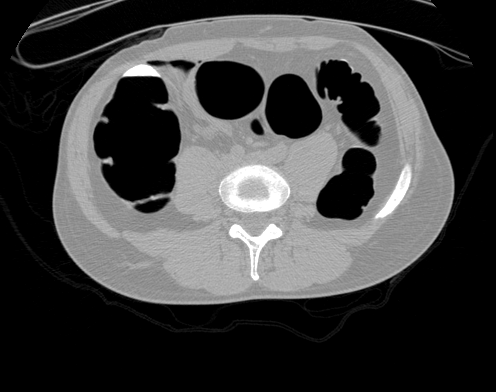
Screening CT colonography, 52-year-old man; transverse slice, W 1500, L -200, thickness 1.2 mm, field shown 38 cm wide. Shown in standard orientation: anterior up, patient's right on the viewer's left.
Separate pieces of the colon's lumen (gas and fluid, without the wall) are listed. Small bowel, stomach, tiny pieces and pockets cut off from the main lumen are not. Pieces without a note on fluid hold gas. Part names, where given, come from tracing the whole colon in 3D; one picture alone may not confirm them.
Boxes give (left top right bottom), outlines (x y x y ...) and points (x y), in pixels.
Patient prone: fluid settles along the anterior wall.
The slice lies at the iliac crests. Colon lumen: 7 pieces.
| Part | Side | Place | Width | Content |
| --- | --- | --- | --- | --- |
| ascending colon near the cecum | on the patient's right | (94 65 180 200) | 5.2 cm | fluid fills about 5%, tagged bright, near 1420 HU, up to 10 mm deep, fluid at (122 65 158 77) |
| ascending colon | on the patient's right | outline (162 199 167 199 167 201 157 210 145 212 136 208 137 205) | 0.8 cm | gas |
| sigmoid colon | near the midline | (196 61 263 118) | 4.4 cm | gas |
| sigmoid colon | near the midline | (252 120 262 133) | 0.6 cm | gas |
| sigmoid colon | on the patient's left | (266 74 321 137) | 3.9 cm | gas |
| sigmoid colon | on the patient's left | outline (330 60 345 62 351 74 358 73 359 81 371 87 379 108 366 121 373 121 373 125 379 129 374 144 364 141 343 121 343 114 338 109 338 105 343 102 340 95 331 99 326 86 323 87 324 96 319 94 317 75 322 62 327 64) | 2.6 cm | gas |
| descending colon near the sigmoid colon | on the patient's left | outline (354 148 365 150 374 158 374 170 368 175 372 181 373 193 366 204 360 206 361 212 351 219 325 216 317 207 319 194 334 176 345 170 343 157 348 150) | 3.1 cm | gas |
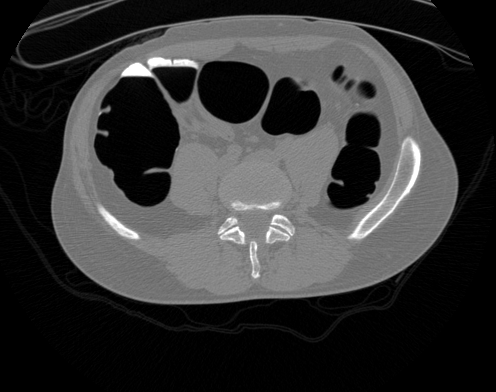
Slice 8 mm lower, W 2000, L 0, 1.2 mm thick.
Colon lumen: 5 pieces.
| Part | Side | Place | Width | Content |
| --- | --- | --- | --- | --- |
| stretch from the ascending colon to the cecum | on the patient's right | outline (151 57 190 60 198 68 188 97 181 101 174 99 150 70 150 78 175 119 179 138 168 167 153 166 142 172 163 172 169 176 164 198 143 205 131 200 118 186 113 169 102 163 94 146 97 134 109 135 108 130 98 128 99 117 111 110 109 104 101 107 104 98 126 67 132 63 145 64) | 5.2 cm | about 10% fluid, tagged (1190 HU), fluid at (121 57 198 78) |
| sigmoid colon | near the midline | (198 62 268 122) | 4.5 cm | gas |
| sigmoid colon | on the patient's left | (262 78 319 134) | 3.3 cm | gas |
| descending colon near the sigmoid colon | on the patient's left | (328 114 379 207) | 3.1 cm | gas |
| sigmoid-descending junction | on the patient's left | (361 83 374 96) | 0.6 cm | gas |
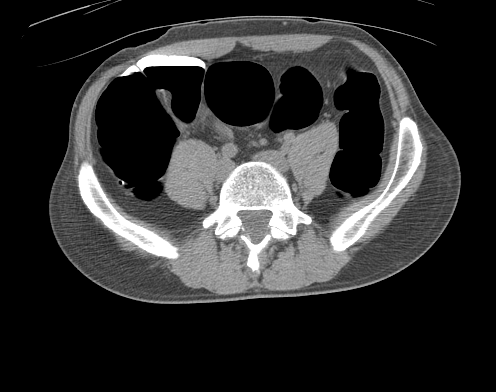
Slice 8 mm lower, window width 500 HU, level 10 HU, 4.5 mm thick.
5 separate pieces of colon lumen.
| Part | Side | Place | Width | Content |
| --- | --- | --- | --- | --- |
| stretch from the ascending colon to the cecum | on the patient's right | outline (151 55 200 60 204 67 199 99 193 116 185 119 173 109 170 89 151 87 178 134 171 139 168 160 158 177 126 179 118 176 106 159 110 148 100 143 99 131 109 131 111 126 97 122 96 110 108 87 139 60) | 4.8 cm | 10% of it is fluid, tagged bright, near 1200 HU, fluid at outline (151 55 193 58 200 60 204 67 146 67 141 71 141 73 138 72 136 74 135 72 134 75 120 76 130 67 135 65 139 60) |
| ascending colon | on the patient's right | (136 184 156 195) | 0.8 cm | gas |
| sigmoid colon | near the midline | (206 62 272 125) | 4.8 cm | gas |
| sigmoid colon | on the patient's left | (271 68 321 130) | 2.5 cm | gas |
| sigmoid-descending junction | on the patient's left | (330 74 382 194) | 3.3 cm | gas |